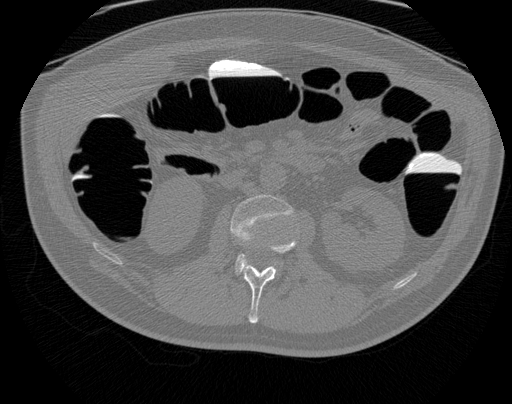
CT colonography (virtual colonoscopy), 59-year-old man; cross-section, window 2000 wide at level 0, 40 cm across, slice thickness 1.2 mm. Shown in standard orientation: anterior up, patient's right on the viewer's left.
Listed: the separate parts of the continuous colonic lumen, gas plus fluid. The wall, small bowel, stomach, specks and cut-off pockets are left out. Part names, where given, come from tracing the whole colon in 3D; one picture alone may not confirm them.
Pixels: a box is [left, top, right, bottom], an outline [x, y, x, y, ...], a point [x, y].
The fluid lies against the front wall of the bowel, so the patient is prone (lying on the front).
Height: about 9 cm above the iliac crests. The open lumen of the colon shows in 4 places.
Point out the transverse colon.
On the patient's right, outline [199, 76, 206, 81, 211, 100, 223, 120, 223, 127, 216, 131, 194, 128, 189, 132, 155, 125, 148, 115, 148, 106, 152, 115, 154, 99, 161, 108, 159, 91, 165, 85, 172, 84, 175, 88, 182, 83, 191, 99, 193, 95, 190, 83], 2.7 cm wide, gas-filled, no fluid; near the midline, [208, 60, 298, 127], 4.6 cm wide, fluid fills about 25%, tagged bright, near 1030 HU, up to 16 mm deep, fluid at [208, 60, 283, 79].
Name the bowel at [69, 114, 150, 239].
Right colic (hepatic) flexure running into the ascending colon, 4.4 cm wide, under 5% fluid, contrast-tagged, about 500 HU, up to 4 mm deep, fluid at [96, 114, 119, 118].
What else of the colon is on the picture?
Descending colon, on the patient's left, [404, 152, 460, 235], 3.2 cm wide, 30% of it is fluid, tagged bright, near 770 HU, up to 19 mm deep, fluid at [406, 152, 460, 175].